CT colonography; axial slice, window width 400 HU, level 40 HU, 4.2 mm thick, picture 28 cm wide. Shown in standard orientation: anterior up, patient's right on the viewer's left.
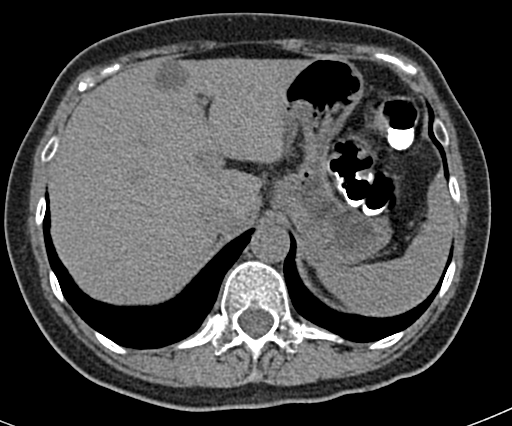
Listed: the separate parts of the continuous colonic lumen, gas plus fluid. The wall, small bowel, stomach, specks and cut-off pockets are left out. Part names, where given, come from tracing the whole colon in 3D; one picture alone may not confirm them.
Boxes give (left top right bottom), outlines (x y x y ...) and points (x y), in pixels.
Patient supine (lying on the back): fluid settles along the back wall.
The slice lies about 14 cm above the top of the iliac crests. The open lumen of the colon shows in 3 places.
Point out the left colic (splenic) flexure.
On the patient's left, outline (340 144 343 146 351 145 354 147 354 158 361 164 366 163 369 160 369 165 358 167 352 174 347 177 342 175 338 170 338 167 333 167 331 165 332 161 339 161 345 155 344 150 340 150 337 147), 1.0 cm wide, gas-filled, no fluid; on the patient's left, (385 102 413 149), 1.2 cm wide, 45% of it is fluid, contrast-tagged, about 2020 HU, up to 13 mm deep, fluid at (390 126 412 149).
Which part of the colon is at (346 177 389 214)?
Descending colon near the left colic (splenic) flexure, 1.4 cm wide, about 25% fluid, tagged bright, near 850 HU, fluid at (346 196 383 214).